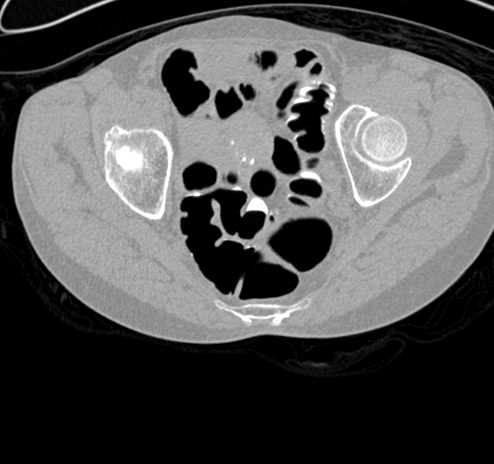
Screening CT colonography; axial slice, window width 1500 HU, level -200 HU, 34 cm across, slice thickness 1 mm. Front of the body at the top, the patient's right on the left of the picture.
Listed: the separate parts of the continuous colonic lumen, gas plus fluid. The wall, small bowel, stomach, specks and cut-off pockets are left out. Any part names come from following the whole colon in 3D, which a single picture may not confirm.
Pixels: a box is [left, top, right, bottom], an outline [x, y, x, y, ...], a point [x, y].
The fluid lies against the front wall of the bowel, so the patient is prone.
Height: about 11 cm below the iliac crests. Colon lumen: 4 pieces.
Sigmoid colon near the rectum, near the midline, at outline [219, 189, 245, 194, 239, 209, 241, 218, 254, 198, 263, 201, 266, 212, 252, 237, 241, 237, 237, 231, 231, 234, 226, 230, 221, 205, 211, 197, 209, 223, 221, 234, 213, 245, 216, 248, 231, 241, 244, 250, 252, 248, 259, 254, 259, 262, 279, 265, 297, 277, 292, 290, 276, 296, 241, 298, 243, 275, 233, 292, 224, 293, 200, 269, 187, 245, 188, 235, 182, 231, 181, 219, 188, 212, 181, 209, 181, 204, 187, 197, 197, 198]: 2.7 cm wide, under 5% fluid, contrast-tagged, about 1360 HU, up to 11 mm deep, fluid at [247, 198, 266, 213]. Rectum at [269, 219, 331, 270]: 3.2 cm wide, gas-filled, no fluid. Sigmoid colon, on the patient's left, at outline [305, 87, 311, 87, 312, 90, 321, 89, 327, 94, 322, 104, 327, 111, 319, 116, 319, 129, 323, 145, 317, 151, 307, 151, 301, 148, 297, 139, 305, 135, 307, 131, 304, 128, 293, 130, 288, 125, 301, 115, 298, 111, 292, 110, 296, 104, 295, 100, 303, 98, 311, 102, 314, 98, 308, 90, 302, 91]: 1.4 cm wide, fluid fills about 5%, tagged (670 HU), up to 5 mm deep, fluid at [302, 87, 314, 92] and [295, 98, 308, 104]. Sigmoid colon, on the patient's left, at [290, 179, 320, 196]: 1.0 cm wide, gas, with bright residue at its wall.